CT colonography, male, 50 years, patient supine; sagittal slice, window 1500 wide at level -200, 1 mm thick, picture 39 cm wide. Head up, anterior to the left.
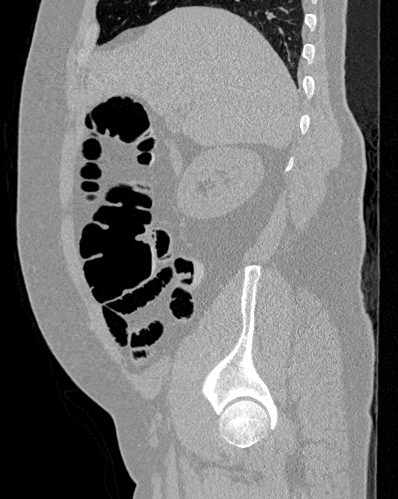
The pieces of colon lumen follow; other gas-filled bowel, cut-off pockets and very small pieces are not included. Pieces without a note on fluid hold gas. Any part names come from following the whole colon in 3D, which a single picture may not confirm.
In pixels: boxes by their left, top, right and bottom edges, outlines as x,y pairs in turn, points as (x, y).
The plane lies 8 cm right of the midline. Colon lumen: 7 pieces.
1. Cecum near the ascending colon: (l=80, t=186, r=151, b=302); 4.7 cm wide; gas, with bright residue at its wall.
2. Transverse colon: (l=81, t=163, r=100, b=178); 1.5 cm wide.
3. Transverse colon: (l=82, t=181, r=98, b=191); 0.9 cm wide.
4. Transverse colon near the right colic (hepatic) flexure: (l=83, t=138, r=100, b=159); 1.6 cm wide.
5. Right colic (hepatic) flexure: (l=86, t=114, r=91, b=128); 0.5 cm wide.
6. Right colic (hepatic) flexure: (l=91, t=97, r=148, b=142); 3.5 cm wide.
7. Ascending colon near the right colic (hepatic) flexure: outline (149,138,153,139,152,147,146,151,147,153,149,153,150,159,147,164,140,163,138,161,138,156,146,151,140,150,138,146,140,143); 1.1 cm wide; gas-filled; some tagged residue lies along the wall.